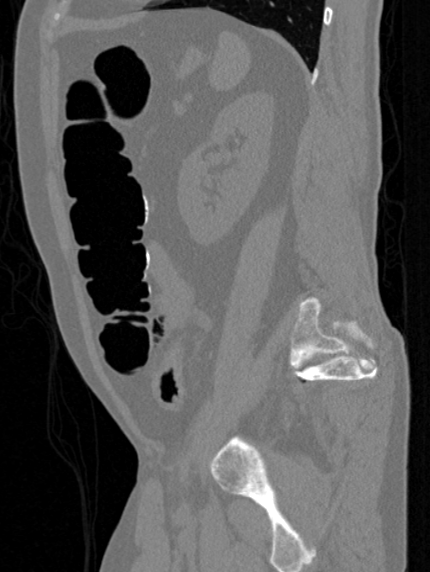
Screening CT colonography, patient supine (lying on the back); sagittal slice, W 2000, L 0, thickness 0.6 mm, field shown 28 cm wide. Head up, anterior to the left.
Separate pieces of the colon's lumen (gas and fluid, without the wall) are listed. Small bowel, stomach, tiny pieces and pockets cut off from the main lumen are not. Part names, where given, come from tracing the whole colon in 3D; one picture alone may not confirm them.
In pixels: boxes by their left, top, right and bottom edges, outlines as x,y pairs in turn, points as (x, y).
The plane lies 5 cm left of the midline. The open lumen of the colon shows in 5 places.
1. Loop of colon: (l=63, t=121, r=149, b=313); 4.4 cm wide; a little fluid, tagged bright, near 510 HU, up to 3 mm deep, fluid at (l=144, t=203, r=148, b=220).
2. Loop of colon: (l=66, t=81, r=104, b=119); 2.1 cm wide; gas-filled, no fluid.
3. Loop of colon: (l=94, t=46, r=149, b=117); 2.8 cm wide; no fluid.
4. Loop of colon: (l=100, t=316, r=148, b=373); 2.8 cm wide; no fluid.
5. Loop of colon: (l=161, t=372, r=176, b=401); 0.9 cm wide; filled with gas.